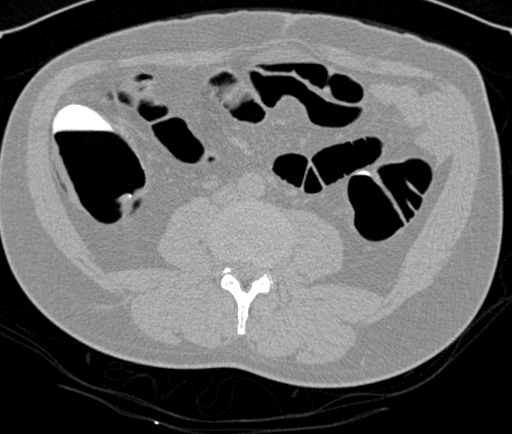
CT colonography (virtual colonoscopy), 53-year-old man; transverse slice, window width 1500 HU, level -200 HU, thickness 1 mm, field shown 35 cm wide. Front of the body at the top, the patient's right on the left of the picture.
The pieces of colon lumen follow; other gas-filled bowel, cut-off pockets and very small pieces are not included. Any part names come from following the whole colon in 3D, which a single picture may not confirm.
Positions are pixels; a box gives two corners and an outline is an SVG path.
Position: prone, as the fluid layers on the front side.
The slice lies about 4 cm above the iliac crests. 3 separate pieces of colon lumen.
| Part | Side | Place | Width | Content |
| --- | --- | --- | --- | --- |
| cecum near the ascending colon | on the patient's right | outline M72 104L98 113L134 154L143 172L141 186L114 199L120 215L114 221L97 219L83 205L60 153L54 119L62 108Z | 4.5 cm | 20% of it is fluid, contrast-tagged, about 740 HU, up to 21 mm deep, fluid at x1=54 y1=104 x2=114 y2=134 |
| descending colon | on the patient's left | outline M353 176L369 177L398 215L402 225L387 237L369 239L364 237L356 227L355 210L348 193L349 181Z | 2.8 cm | gas-filled; some tagged residue lies along the wall |
| descending colon | on the patient's left | outline M415 159L422 161L429 167L430 180L423 192H420L407 179L404 180L407 187L421 199L418 207L415 208L405 198L407 206L413 213L407 221L378 170L386 165L404 163Z | 1.6 cm | gas-filled, no fluid |